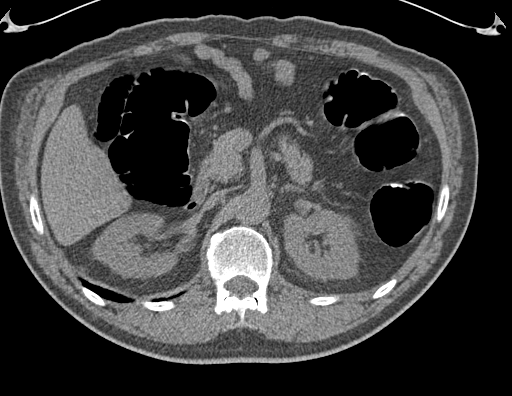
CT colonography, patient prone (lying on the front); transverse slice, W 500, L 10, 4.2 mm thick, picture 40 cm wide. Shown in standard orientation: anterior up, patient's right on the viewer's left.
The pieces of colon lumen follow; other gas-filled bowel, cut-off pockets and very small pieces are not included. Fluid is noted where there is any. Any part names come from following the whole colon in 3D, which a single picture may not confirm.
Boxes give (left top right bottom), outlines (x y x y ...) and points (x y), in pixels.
The slice lies about 12 cm above the top of the iliac crests. 4 separate pieces of colon lumen.
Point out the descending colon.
On the patient's left, (371 184 431 244), 3.8 cm wide, gas, with bright residue at its wall.
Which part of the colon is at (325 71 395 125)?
Transverse colon, 3.0 cm wide.
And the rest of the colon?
Transverse colon running into the right colic (hepatic) flexure, on the patient's right, outline (153 71 198 76 214 89 214 96 196 114 189 112 187 95 182 101 183 110 171 109 168 114 171 121 187 127 187 164 178 173 188 176 188 183 173 189 190 189 181 204 161 203 130 191 136 183 121 177 130 175 132 170 128 167 118 172 109 155 118 137 126 141 135 132 134 127 122 133 125 115 134 113 126 107 142 77 151 77), 4.7 cm wide.
Transverse colon near the splenic flexure, on the patient's left, (357 118 417 169), 3.0 cm wide.
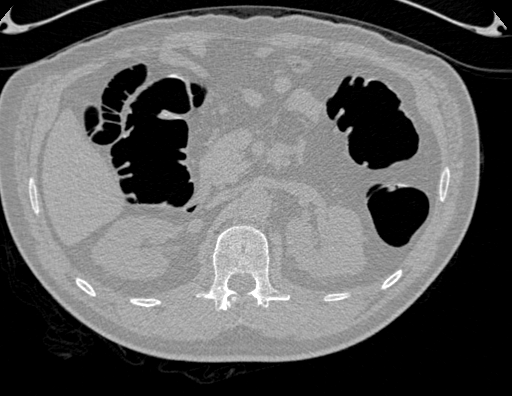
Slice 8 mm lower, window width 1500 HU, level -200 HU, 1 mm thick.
The open lumen of the colon shows in 4 places.
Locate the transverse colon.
Transverse colon running into the right colic (hepatic) flexure, on the patient's right, (111 78 192 206), 4.0 cm wide, gas, with bright residue at its wall; on the patient's right, (191 84 204 106), 0.8 cm wide; on the patient's left, outline (347 77 350 77 349 86 358 77 363 80 363 87 378 81 395 95 399 100 397 110 410 121 417 135 417 148 411 156 378 168 369 167 366 160 358 163 351 156 349 135 354 127 349 125 343 131 337 123 345 109 340 107 333 118 327 111 327 102), 4.5 cm wide.
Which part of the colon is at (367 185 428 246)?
Descending colon, 3.7 cm wide.
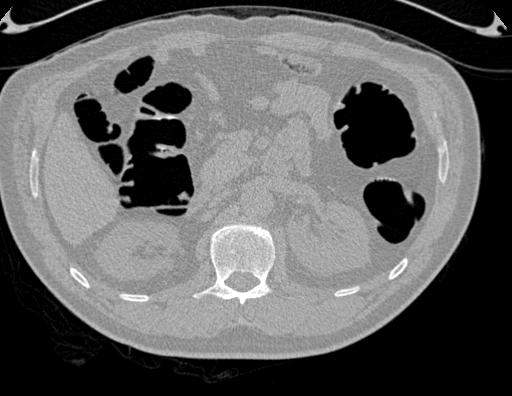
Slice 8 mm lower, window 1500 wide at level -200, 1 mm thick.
5 separate pieces of colon lumen.
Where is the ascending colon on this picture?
Right colic (hepatic) flexure running into the ascending colon, on the patient's right, (119 119 193 207), 3.6 cm wide, gas, with bright residue at its wall; on the patient's right, (158 209 185 215), 0.5 cm wide.
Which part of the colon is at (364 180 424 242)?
Descending colon, 2.9 cm wide.
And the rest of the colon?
Transverse colon running into the right colic (hepatic) flexure, on the patient's right, (143 83 190 112), 2.2 cm wide.
Transverse colon, on the patient's left, (334 83 414 167), 4.8 cm wide.